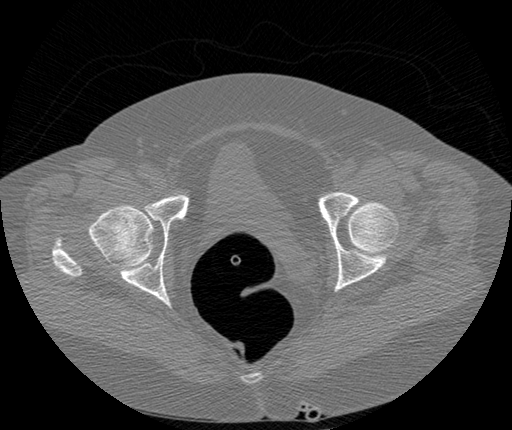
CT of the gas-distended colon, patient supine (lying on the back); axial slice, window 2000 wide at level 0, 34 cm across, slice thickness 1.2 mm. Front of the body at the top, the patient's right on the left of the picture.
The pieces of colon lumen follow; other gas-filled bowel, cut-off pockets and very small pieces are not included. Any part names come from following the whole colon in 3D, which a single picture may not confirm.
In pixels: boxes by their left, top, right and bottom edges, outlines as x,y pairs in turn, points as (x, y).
Height: about 13 cm below the top of the iliac crests. Colon lumen: one piece.
Rectum, near the midline, at outline (238,234,256,239,264,246,274,266,270,278,245,286,238,295,245,298,260,291,275,291,289,304,293,318,287,333,253,361,246,359,245,343,240,338,229,339,202,317,191,292,193,271,200,258,222,239): 3.6 cm wide, gas only.